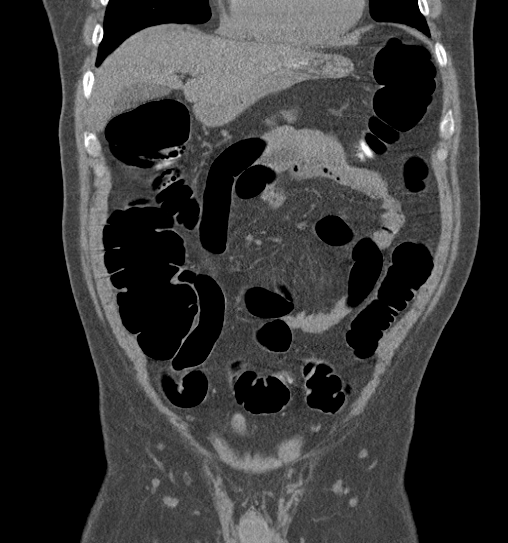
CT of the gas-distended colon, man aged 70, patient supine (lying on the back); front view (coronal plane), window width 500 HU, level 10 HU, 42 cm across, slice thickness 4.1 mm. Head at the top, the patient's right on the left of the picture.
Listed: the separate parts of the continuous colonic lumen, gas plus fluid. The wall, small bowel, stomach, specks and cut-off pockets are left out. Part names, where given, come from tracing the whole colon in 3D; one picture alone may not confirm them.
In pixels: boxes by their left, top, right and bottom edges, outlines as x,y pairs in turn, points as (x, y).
11 separate pieces of colon lumen.
Cecum near the ascending colon, on the patient's right, at outline (130,209,154,209,168,216,169,225,151,229,155,233,173,232,181,240,181,263,165,262,177,269,167,283,173,287,186,286,195,297,185,307,196,307,189,327,172,355,164,359,147,354,138,339,143,331,132,331,124,324,118,294,127,293,129,288,117,287,112,277,126,267,109,271,106,264,106,252,119,251,122,246,106,247,105,227,112,224,109,220,115,213): 4.4 cm wide, gas only. Hepatic flexure, on the patient's right, at (l=106, t=101, r=188, b=163): 3.7 cm wide, gas only. Transverse colon, on the patient's right, at outline (179,181,180,186,185,186,190,192,187,200,191,200,194,207,197,208,197,213,194,216,195,219,191,225,187,224,184,219,181,220,178,212,180,210,179,208,175,212,171,212,163,206,168,198,167,197,159,199,159,195,164,190): 1.6 cm wide, a trace of fluid. Sigmoid colon, near the midline, at outline (244,373,252,374,248,384,249,389,254,387,260,380,260,385,265,389,270,385,269,379,275,378,288,392,286,401,282,402,276,410,266,411,263,409,254,412,250,408,247,409,245,399,238,399,236,387,238,380): 1.9 cm wide, no fluid. Sigmoid colon, on the patient's left, at outline (320,367,328,369,323,374,325,378,328,379,335,376,338,379,339,387,330,393,330,397,335,401,342,393,343,399,341,404,334,410,332,408,324,410,319,406,312,406,308,401,308,398,313,393,313,387,309,386,307,383): 1.6 cm wide, gas only. Junction of the sigmoid and descending colon, on the patient's left, at outline (376,301,392,310,395,314,388,309,385,311,392,319,386,320,387,326,385,328,374,327,381,334,375,341,373,350,367,355,360,355,359,350,348,341,347,334,353,329,352,325,358,317,371,305,374,305): 2.2 cm wide, no fluid. Transverse colon, on the patient's left, at (l=368, t=136, r=383, b=151): 0.8 cm wide, gas-filled; some tagged residue lies along the wall. Transverse colon, on the patient's left, at outline (372,119,375,119,382,123,394,132,396,137,391,140,385,140,380,135,374,133,370,127,370,122): 1.1 cm wide, no fluid. Splenic flexure running into the transverse colon, on the patient's left, at (l=375, t=46, r=434, b=130): 3.7 cm wide, gas-filled, no fluid. Descending colon near the sigmoid colon, on the patient's left, at outline (407,243,411,244,416,252,426,252,431,266,429,273,417,288,408,284,403,286,412,295,409,298,401,299,404,306,399,309,379,295,390,268,395,263,394,252,401,245): 2.8 cm wide, gas-filled, no fluid. Descending colon, on the patient's left, at (l=407, t=162, r=425, b=178): 1.3 cm wide, filled with gas.